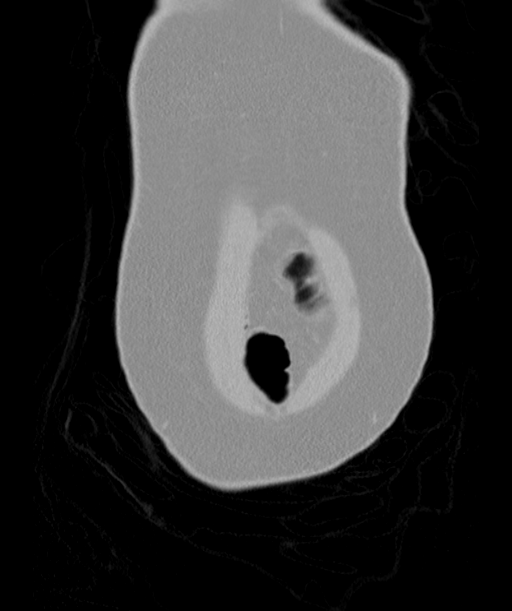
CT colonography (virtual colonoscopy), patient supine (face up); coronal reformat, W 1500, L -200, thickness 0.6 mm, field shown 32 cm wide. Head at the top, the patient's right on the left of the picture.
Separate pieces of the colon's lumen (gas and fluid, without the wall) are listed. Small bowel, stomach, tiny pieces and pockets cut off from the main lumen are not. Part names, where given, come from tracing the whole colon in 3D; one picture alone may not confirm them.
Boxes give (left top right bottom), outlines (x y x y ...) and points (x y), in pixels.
The open lumen of the colon shows in one place.
1. Sigmoid colon, near the midline: (246 334 289 401); 2.5 cm wide; filled with gas.